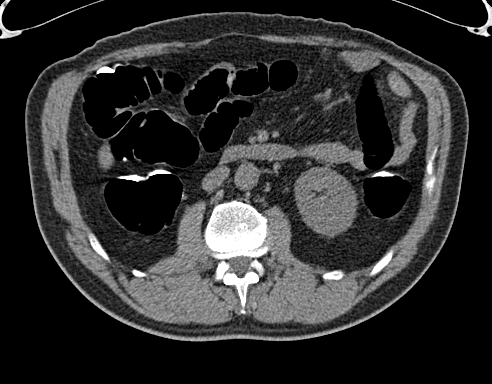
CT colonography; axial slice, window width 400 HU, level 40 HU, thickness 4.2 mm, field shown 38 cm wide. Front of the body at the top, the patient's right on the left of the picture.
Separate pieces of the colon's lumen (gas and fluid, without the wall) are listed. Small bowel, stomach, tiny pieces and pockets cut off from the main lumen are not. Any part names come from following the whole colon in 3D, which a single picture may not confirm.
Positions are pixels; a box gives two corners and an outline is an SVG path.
Patient prone (lying on the front): fluid settles along the anterior wall.
Height: about 8 cm above the top of the iliac crests. Colon lumen: 6 pieces.
1. Transverse colon, on the patient's right: outline M119 67L136 69L148 94L140 100L137 94L132 92L135 104L130 101L126 105H114L111 108L113 114L101 123L103 125L126 112L129 116L113 133L102 136L95 130L99 125L90 123L87 118L84 88L89 80L94 79L98 82L101 80L99 74H113Z; 2.5 cm wide; gas-filled; some tagged residue lies along the wall.
2. Ascending colon near the hepatic flexure, on the patient's right: x1=106 y1=170 x2=181 y2=233; 3.7 cm wide; 5% of it is fluid, tagged (790 HU), fluid at x1=120 y1=170 x2=167 y2=183.
3. Transverse colon, on the patient's right: x1=114 y1=111 x2=196 y2=165; 3.3 cm wide; gas only.
4. Transverse colon, on the patient's right: x1=145 y1=70 x2=159 y2=91; 0.7 cm wide; gas-filled, no fluid.
5. Transverse colon, on the patient's right: x1=168 y1=76 x2=180 y2=89; 0.8 cm wide; gas only.
6. Descending colon, on the patient's left: x1=367 y1=172 x2=404 y2=216; 2.5 cm wide; 5% of it is fluid, tagged (760 HU), up to 5 mm deep, fluid at x1=376 y1=172 x2=392 y2=178.